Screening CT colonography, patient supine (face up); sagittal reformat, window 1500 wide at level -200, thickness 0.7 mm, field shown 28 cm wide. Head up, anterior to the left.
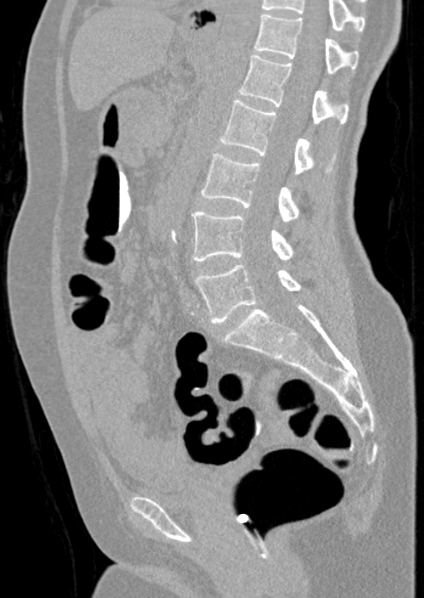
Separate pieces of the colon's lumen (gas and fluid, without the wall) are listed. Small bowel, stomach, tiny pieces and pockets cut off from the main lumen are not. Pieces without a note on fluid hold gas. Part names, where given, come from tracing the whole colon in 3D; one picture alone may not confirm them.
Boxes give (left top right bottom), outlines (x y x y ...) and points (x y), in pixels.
The plane lies in the midline. 8 separate pieces of colon lumen.
Transverse colon at outline (77 275 85 276 93 281 99 287 99 296 108 301 101 324 94 328 82 328 73 320 72 316 74 312 82 308 91 299 86 294 74 296 72 293 70 282 72 277): 1.6 cm wide. Transverse colon at (85 157 118 263): 1.9 cm wide. Transverse colon at outline (120 171 124 175 126 181 126 191 129 197 129 212 125 220 122 222 119 230): 0.6 cm wide, fluid-filled, almost no gas, tagged bright, near 1070 HU. Sigmoid colon at outline (187 333 202 335 205 348 196 360 206 366 204 386 195 386 189 393 194 397 208 395 217 410 216 426 202 431 201 443 205 446 217 444 222 433 226 438 233 438 235 433 228 422 230 414 239 408 248 408 253 420 261 424 260 432 252 435 246 449 223 463 194 460 185 443 187 425 202 421 208 415 205 409 187 415 176 399 176 384 182 376 176 349): 1.7 cm wide, under 5% fluid, contrast-tagged, about 380 HU, up to 6 mm deep, fluid at (253 421 261 434). Sigmoid colon at (220 374 241 400): 1.4 cm wide. Rectum at outline (279 450 300 451 315 459 337 476 343 491 335 505 309 517 274 525 263 536 257 528 252 531 247 527 245 523 253 522 247 513 238 513 236 493 242 479 253 470 263 469 264 457): 4.5 cm wide, gas-filled; some tagged residue lies along the wall. Sigmoid colon at outline (291 380 301 380 308 385 313 396 311 403 317 408 303 435 298 435 295 432 291 427 290 419 295 414 305 410 306 407 300 405 283 409 279 404 281 388): 1.7 cm wide. Upper rectum or lowest sigmoid colon at outline (325 416 335 417 341 423 347 437 354 441 351 450 349 446 334 447 319 444 315 438 315 435): 1.8 cm wide, almost all gas.